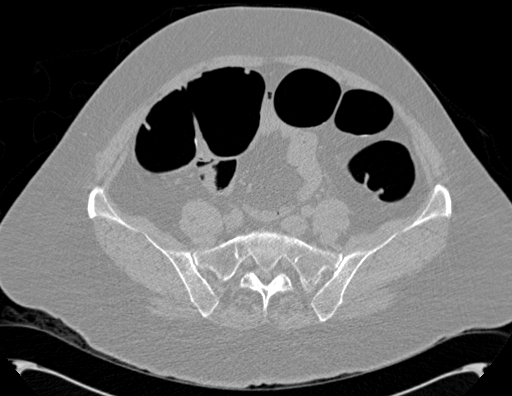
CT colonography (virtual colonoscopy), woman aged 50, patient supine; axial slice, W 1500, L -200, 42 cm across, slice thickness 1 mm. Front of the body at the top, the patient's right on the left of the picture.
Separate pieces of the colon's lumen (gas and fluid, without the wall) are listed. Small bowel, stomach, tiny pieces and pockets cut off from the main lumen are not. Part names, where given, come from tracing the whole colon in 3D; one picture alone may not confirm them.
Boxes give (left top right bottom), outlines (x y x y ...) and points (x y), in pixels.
The slice lies about 4 cm below the iliac crests. 4 separate pieces of colon lumen.
| Part | Side | Place | Width | Content |
| --- | --- | --- | --- | --- |
| cecum near the ascending colon | on the patient's right | outline (227 67 242 68 246 75 254 71 263 80 258 125 247 146 233 155 214 153 192 112 192 158 172 169 145 168 136 154 136 139 142 125 148 131 151 129 146 118 154 105 175 90 186 90 188 83 203 73) | 5.5 cm | gas-filled, no fluid |
| sigmoid colon | on the patient's left | (274 69 340 126) | 4.7 cm | gas-filled, no fluid |
| sigmoid colon | on the patient's left | (335 90 392 134) | 3.6 cm | filled with gas |
| junction of the sigmoid and descending colon | on the patient's left | (349 141 414 200) | 3.6 cm | gas-filled, no fluid |